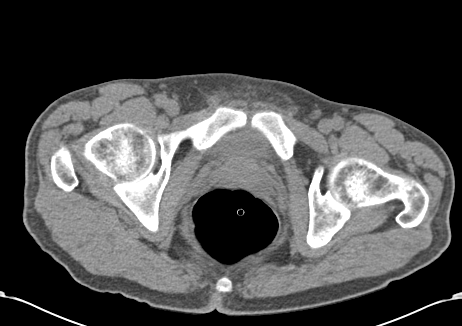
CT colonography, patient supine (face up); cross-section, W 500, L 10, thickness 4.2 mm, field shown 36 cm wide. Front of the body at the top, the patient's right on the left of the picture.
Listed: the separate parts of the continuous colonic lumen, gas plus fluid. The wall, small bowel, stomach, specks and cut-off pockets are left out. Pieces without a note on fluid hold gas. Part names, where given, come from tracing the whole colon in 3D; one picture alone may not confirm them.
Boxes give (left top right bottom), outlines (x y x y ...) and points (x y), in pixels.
Height: about 15 cm below the top of the iliac crests. Colon lumen: one piece.
1. Rectum, near the midline: (194 191 277 261); 5.0 cm wide.